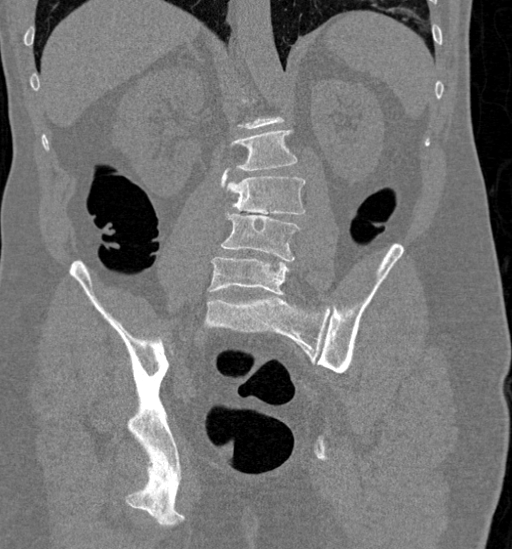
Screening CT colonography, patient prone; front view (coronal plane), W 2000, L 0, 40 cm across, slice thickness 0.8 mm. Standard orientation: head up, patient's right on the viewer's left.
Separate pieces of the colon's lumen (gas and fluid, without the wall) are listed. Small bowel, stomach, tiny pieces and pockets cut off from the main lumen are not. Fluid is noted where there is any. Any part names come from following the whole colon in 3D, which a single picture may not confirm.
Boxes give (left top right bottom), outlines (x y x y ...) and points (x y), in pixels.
Colon lumen: 5 pieces.
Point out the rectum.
Across the midline, (207 408 293 472), 4.2 cm wide.
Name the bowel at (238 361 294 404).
Upper rectum or lowest sigmoid colon, 2.8 cm wide.
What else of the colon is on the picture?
Ascending colon near the cecum, on the patient's right, (87 166 158 271), 3.6 cm wide.
Sigmoid colon, near the midline, (217 351 252 376), 1.9 cm wide.
Descending colon, on the patient's left, outline (383 189 389 189 392 192 394 197 393 209 385 220 369 221 377 228 383 227 381 232 377 233 369 241 358 242 351 234 352 221 358 215 361 205 370 196), 2.1 cm wide.